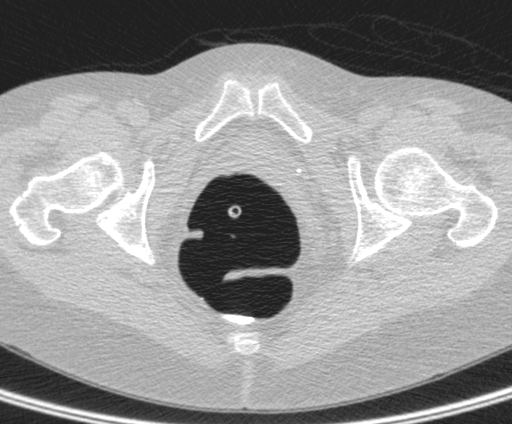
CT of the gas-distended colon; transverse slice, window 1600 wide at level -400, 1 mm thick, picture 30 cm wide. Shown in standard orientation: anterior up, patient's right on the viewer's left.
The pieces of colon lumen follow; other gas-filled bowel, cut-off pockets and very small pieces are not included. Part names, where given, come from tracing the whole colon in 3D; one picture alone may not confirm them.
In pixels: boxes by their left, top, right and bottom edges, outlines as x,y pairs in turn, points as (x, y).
The fluid lies against the back wall of the bowel, so the patient is supine (lying on the back).
Level: about 15 cm below the top of the iliac crests. One piece of colon lumen.
1. Rectum near the sigmoid colon, near the midline: (l=179, t=175, r=299, b=323); 4.8 cm wide; a little fluid, tagged bright, near 920 HU, up to 8 mm deep, fluid at (l=219, t=311, r=258, b=323).
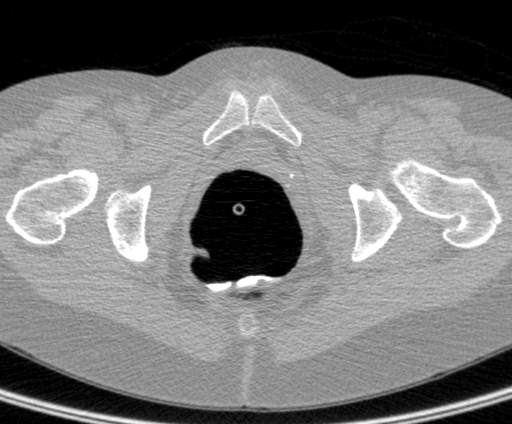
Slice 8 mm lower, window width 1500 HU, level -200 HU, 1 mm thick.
One piece of colon lumen.
1. Rectum, near the midline: (l=190, t=170, r=301, b=289); 5.5 cm wide; 5% of it is fluid, tagged bright, near 800 HU, fluid at (l=205, t=273, r=280, b=289).
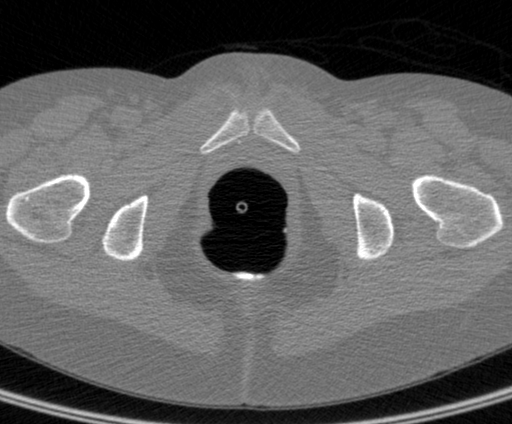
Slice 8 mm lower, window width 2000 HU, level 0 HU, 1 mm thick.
One piece of colon lumen.
1. Rectum, near the midline: (l=201, t=170, r=286, b=280); 4.2 cm wide; 5% of it is fluid, contrast-tagged, about 550 HU, up to 7 mm deep, fluid at (l=223, t=269, r=267, b=280).